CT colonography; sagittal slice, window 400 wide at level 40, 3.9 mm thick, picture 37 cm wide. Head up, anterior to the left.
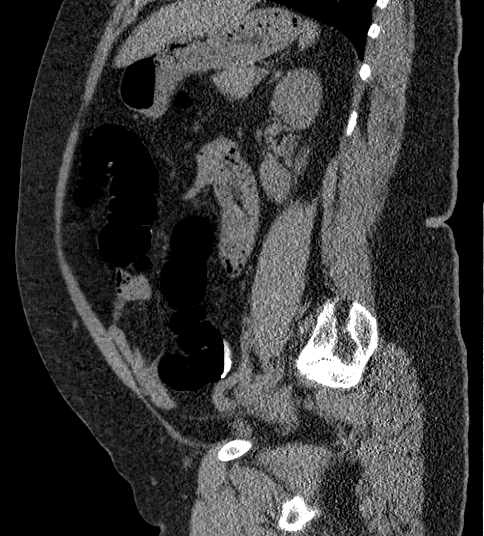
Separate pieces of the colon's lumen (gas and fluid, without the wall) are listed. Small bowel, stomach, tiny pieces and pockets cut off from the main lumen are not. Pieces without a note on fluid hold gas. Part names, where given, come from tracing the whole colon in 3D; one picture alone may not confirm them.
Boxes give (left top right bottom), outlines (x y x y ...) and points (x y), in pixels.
Patient supine (lying on the back): fluid settles along the back wall.
The plane lies 5 cm left of the midline. The open lumen of the colon shows in 5 places.
Loop of colon at (81 182 97 193): 0.5 cm wide. Loop of colon at outline (103 126 120 126 134 135 155 174 155 188 151 192 154 213 148 222 138 226 147 227 148 246 145 252 133 254 126 262 118 263 116 257 104 258 99 242 101 232 112 223 110 215 116 213 111 202 118 195 112 192 112 186 121 173 112 172 113 160 105 162 106 171 92 158 92 165 103 179 97 184 82 175 86 146): 2.9 cm wide. Loop of colon at (162 219 209 307): 3.1 cm wide. Loop of colon at outline (204 322 212 334 222 344 227 345 230 366 223 376 210 378 197 388 175 388 164 377 164 361 169 358 183 360 183 375 186 379 192 367 191 356 206 352 211 344 207 341 190 350 183 346 181 336): 2.3 cm wide, about 10% fluid, tagged (290 HU), up to 8 mm deep, fluid at (220 344 230 376). Loop of colon at (172 308 202 331): 1.4 cm wide.